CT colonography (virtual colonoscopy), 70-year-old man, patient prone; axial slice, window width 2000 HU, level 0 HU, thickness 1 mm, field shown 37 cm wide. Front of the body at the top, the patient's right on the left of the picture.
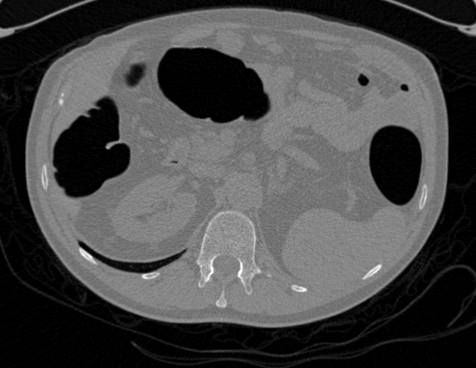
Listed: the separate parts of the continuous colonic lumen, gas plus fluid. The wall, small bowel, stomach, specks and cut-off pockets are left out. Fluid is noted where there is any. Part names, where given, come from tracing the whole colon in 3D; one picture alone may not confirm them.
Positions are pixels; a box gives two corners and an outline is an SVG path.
Height: about 12 cm above the iliac crests. 4 separate pieces of colon lumen.
Colon, on the patient's right, at outline M105 98L111 100L116 110L118 138L106 142L104 147L109 150L124 144L129 151L128 163L91 193L70 195L55 175L58 171L54 165L56 143L79 117L89 118L90 110H99L97 103Z: 4.1 cm wide. Colon, on the patient's right, at x1=129 y1=66 x2=141 y2=83: 0.6 cm wide. Colon, near the midline, at x1=158 y1=48 x2=268 y2=122: 5.3 cm wide. Colon, on the patient's left, at x1=370 y1=126 x2=420 y2=204: 4.0 cm wide.